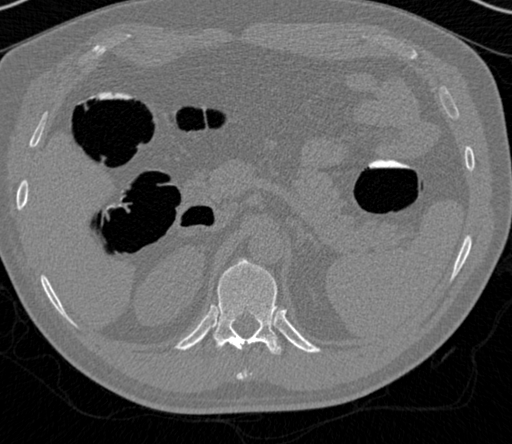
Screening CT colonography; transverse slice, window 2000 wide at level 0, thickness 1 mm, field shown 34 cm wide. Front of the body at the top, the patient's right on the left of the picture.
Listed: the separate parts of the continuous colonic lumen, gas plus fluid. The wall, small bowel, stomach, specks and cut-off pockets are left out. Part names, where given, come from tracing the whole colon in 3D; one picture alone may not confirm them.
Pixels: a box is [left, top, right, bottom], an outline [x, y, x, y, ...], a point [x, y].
The fluid lies against the anterior wall of the bowel, so the patient is prone (lying on the front).
Height: about 17 cm above the top of the iliac crests. The open lumen of the colon shows in 5 places.
| Part | Side | Place | Width | Content |
| --- | --- | --- | --- | --- |
| transverse colon | on the patient's right | [72, 93, 153, 166] | 4.0 cm | about 5% fluid, contrast-tagged, about 520 HU, up to 6 mm deep, fluid at [93, 93, 130, 101] |
| hepatic flexure | on the patient's right | outline [146, 172, 167, 175, 167, 181, 156, 182, 155, 185, 173, 186, 178, 191, 180, 197, 174, 207, 174, 219, 156, 240, 135, 251, 113, 249, 111, 252, 102, 233, 104, 218, 109, 222, 110, 210, 119, 208, 127, 214, 131, 212, 128, 206, 133, 202, 123, 199, 132, 184] | 2.9 cm | gas only |
| transverse colon | on the patient's right | [177, 107, 204, 130] | 1.4 cm | no fluid |
| transverse colon | near the midline | [206, 110, 223, 127] | 1.0 cm | filled with gas |
| descending colon | on the patient's left | [354, 160, 417, 212] | 3.4 cm | fluid fills about 10%, tagged (940 HU), up to 7 mm deep, fluid at [368, 160, 409, 169] |